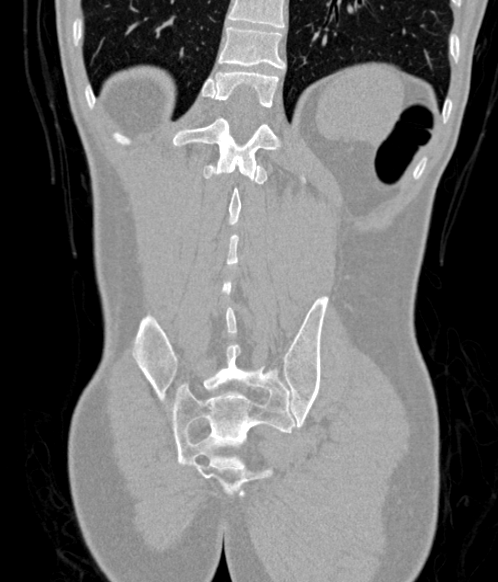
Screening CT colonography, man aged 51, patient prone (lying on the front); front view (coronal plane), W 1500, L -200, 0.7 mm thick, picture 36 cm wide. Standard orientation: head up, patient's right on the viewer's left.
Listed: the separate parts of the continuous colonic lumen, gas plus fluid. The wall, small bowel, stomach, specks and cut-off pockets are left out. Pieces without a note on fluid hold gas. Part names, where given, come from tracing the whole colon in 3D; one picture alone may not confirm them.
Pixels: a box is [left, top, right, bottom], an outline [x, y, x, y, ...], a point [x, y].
Colon lumen: one piece.
Descending colon, on the patient's left, at outline [415, 105, 425, 107, 431, 114, 431, 127, 424, 128, 430, 136, 424, 144, 417, 146, 399, 177, 393, 182, 384, 182, 379, 178, 375, 166, 377, 151, 392, 133, 401, 114]: 2.4 cm wide.